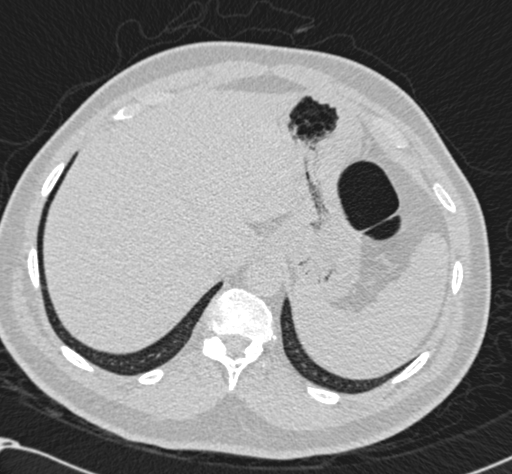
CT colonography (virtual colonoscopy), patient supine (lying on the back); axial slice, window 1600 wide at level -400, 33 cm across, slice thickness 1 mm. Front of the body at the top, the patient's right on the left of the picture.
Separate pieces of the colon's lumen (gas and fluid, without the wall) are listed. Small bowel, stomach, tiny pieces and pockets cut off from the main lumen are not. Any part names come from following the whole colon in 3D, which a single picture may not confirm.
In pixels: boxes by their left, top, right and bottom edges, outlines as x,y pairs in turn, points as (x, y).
Level: about 18 cm above the top of the iliac crests. 2 separate pieces of colon lumen.
1. Splenic flexure, on the patient's left: (l=339, t=162, r=398, b=229); 3.4 cm wide; gas-filled, no fluid.
2. Splenic flexure, on the patient's left: outline (394,217,398,217,398,227,391,235,385,238,375,238,365,233,383,222,392,220); 1.0 cm wide; filled with gas.
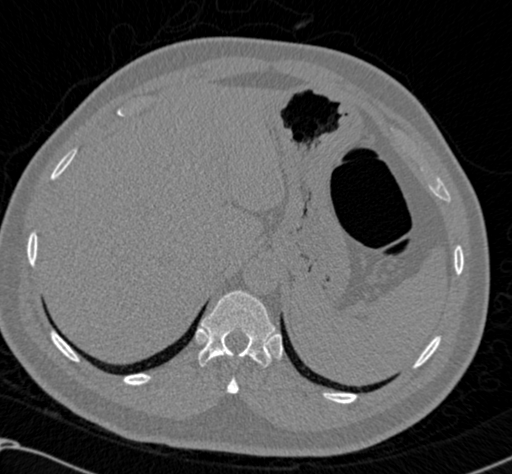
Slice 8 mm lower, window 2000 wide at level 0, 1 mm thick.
The open lumen of the colon shows in 2 places.
1. Splenic flexure, on the patient's left: (l=331, t=149, r=410, b=247); 4.4 cm wide; gas-filled, no fluid.
2. Splenic flexure, on the patient's left: (l=386, t=240, r=407, b=253); 0.4 cm wide; filled with gas.
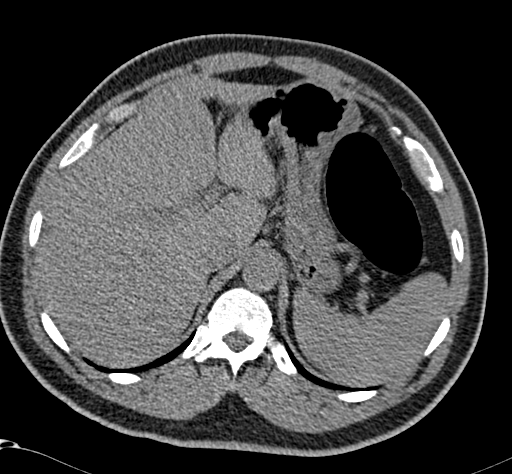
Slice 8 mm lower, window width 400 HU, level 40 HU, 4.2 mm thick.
The open lumen of the colon shows in one place.
1. Splenic flexure, on the patient's left: (l=327, t=135, r=419, b=270); 4.6 cm wide; no fluid.